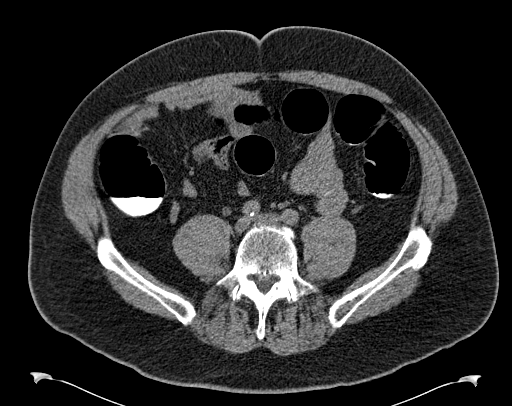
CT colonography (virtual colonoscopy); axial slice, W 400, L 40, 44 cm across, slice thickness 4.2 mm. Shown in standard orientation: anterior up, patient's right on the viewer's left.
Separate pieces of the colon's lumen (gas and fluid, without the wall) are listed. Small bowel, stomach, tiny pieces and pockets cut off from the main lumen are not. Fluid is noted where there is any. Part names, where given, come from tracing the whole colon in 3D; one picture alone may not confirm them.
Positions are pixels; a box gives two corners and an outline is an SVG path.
The fluid lies against the posterior wall of the bowel, so the patient is supine.
Level: about 2 cm below the top of the iliac crests. The open lumen of the colon shows in 7 places.
1. Cecum, on the patient's right: x1=101 y1=137 x2=163 y2=215; 4.3 cm wide; 20% of it is fluid, tagged bright, near 440 HU, up to 19 mm deep, fluid at x1=112 y1=194 x2=161 y2=215.
2. Sigmoid colon, near the midline: x1=236 y1=136 x2=273 y2=173; 3.0 cm wide.
3. Sigmoid colon, near the midline: x1=241 y1=109 x2=261 y2=121; 1.0 cm wide.
4. Sigmoid colon, on the patient's left: x1=284 y1=90 x2=327 y2=131; 3.5 cm wide.
5. Sigmoid-descending junction, on the patient's left: x1=335 y1=96 x2=380 y2=133; 2.9 cm wide.
6. Sigmoid-descending junction, on the patient's left: x1=345 y1=133 x2=367 y2=142; 0.6 cm wide.
7. Sigmoid colon near the descending colon, on the patient's left: x1=365 y1=127 x2=408 y2=198; 2.8 cm wide; about 5% fluid, tagged bright, near 280 HU, up to 8 mm deep, fluid at x1=373 y1=190 x2=392 y2=198.